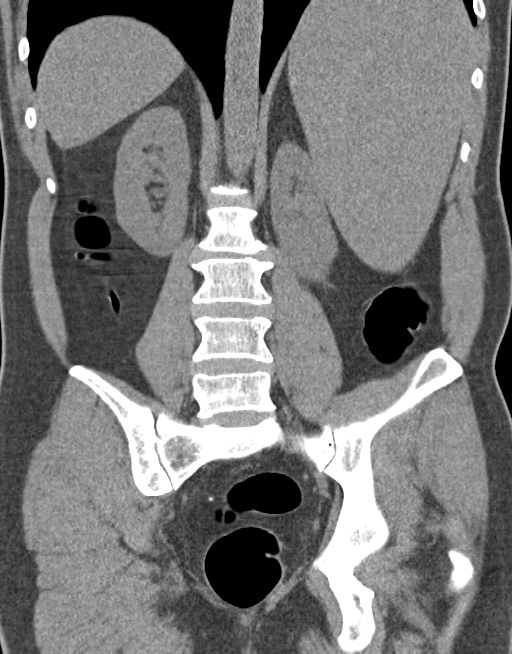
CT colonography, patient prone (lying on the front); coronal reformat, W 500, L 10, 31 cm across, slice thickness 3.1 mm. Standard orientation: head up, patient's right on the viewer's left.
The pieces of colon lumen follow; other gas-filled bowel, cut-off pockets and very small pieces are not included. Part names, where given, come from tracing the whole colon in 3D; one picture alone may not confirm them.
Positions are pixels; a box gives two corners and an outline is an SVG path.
The open lumen of the colon shows in 4 places.
1. Colon, on the patient's right: x1=78 y1=219 x2=106 y2=245; 1.5 cm wide; gas only.
2. Rectum, near the midline: x1=206 y1=528 x2=278 y2=606; 3.6 cm wide; filled with gas.
3. Colon, near the midline: x1=230 y1=475 x2=298 y2=511; 2.3 cm wide; no fluid.
4. Colon, on the patient's left: x1=365 y1=290 x2=423 y2=358; 2.4 cm wide; filled with gas.